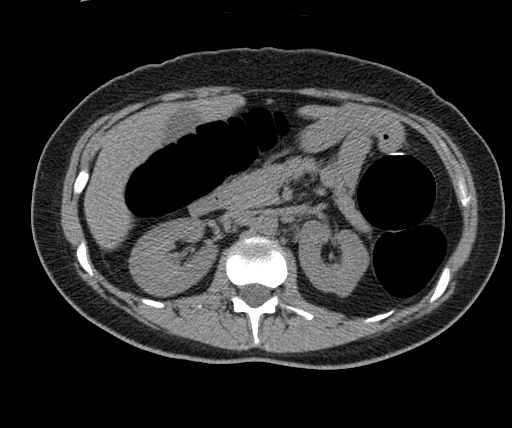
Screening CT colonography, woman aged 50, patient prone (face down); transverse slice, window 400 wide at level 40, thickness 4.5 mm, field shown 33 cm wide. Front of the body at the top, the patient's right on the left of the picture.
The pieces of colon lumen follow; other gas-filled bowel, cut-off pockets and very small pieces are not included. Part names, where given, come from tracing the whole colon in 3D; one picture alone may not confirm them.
In pixels: boxes by their left, top, right and bottom edges, outlines as x,y pairs in turn, points as (x, y).
Height: about 10 cm above the iliac crests. Colon lumen: 4 pieces.
1. Transverse colon running into the hepatic flexure, on the patient's right: outline (232,120,242,122,256,149,245,166,227,173,222,171,220,181,169,210,142,214,131,207,131,181,152,158,173,145,179,151,180,142,187,137,200,140,198,130,209,125,223,123,234,135); 3.5 cm wide; gas-filled, no fluid.
2. Transverse colon, near the midline: (l=247, t=112, r=273, b=145); 1.4 cm wide; gas-filled, no fluid.
3. Transverse colon, on the patient's left: (l=359, t=157, r=433, b=228); 4.5 cm wide; gas-filled, no fluid.
4. Descending colon, on the patient's left: (l=374, t=229, r=442, b=294); 3.7 cm wide; gas only.
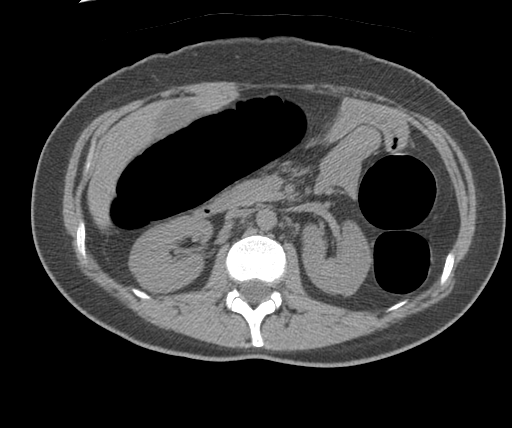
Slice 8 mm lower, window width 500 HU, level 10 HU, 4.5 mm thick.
The open lumen of the colon shows in 4 places.
1. Hepatic flexure, on the patient's right: outline (116,202,122,204,135,215,138,216,143,220,144,223,135,225,126,225,120,223,116,220,113,212); 1.1 cm wide; gas only.
2. Transverse colon running into the hepatic flexure, on the patient's right: outline (270,98,279,99,286,112,287,106,296,109,303,121,298,138,277,155,204,200,159,218,144,214,118,193,128,167,156,144,199,120,230,111,238,114,240,104); 4.7 cm wide; no fluid.
3. Transverse colon, on the patient's left: (l=360, t=157, r=434, b=228); 4.5 cm wide; no fluid.
4. Descending colon, on the patient's left: (l=375, t=232, r=428, b=292); 3.2 cm wide; no fluid.
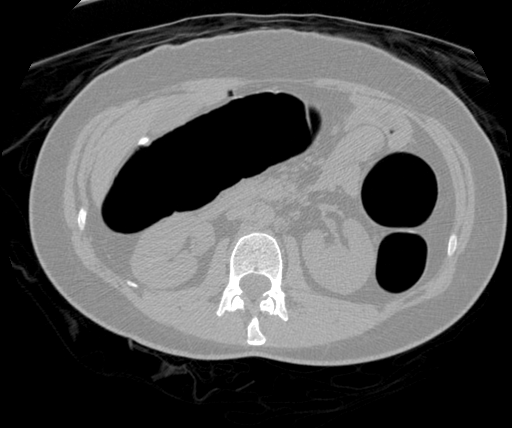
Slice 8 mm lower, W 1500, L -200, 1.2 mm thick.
Colon lumen: 3 pieces.
1. Transverse colon running into the hepatic flexure, across the midline: outline (262,93,283,93,298,99,311,134,310,111,317,115,317,129,304,150,259,173,240,178,197,208,174,210,140,230,116,231,105,222,103,203,120,170,136,151,233,100); 5.2 cm wide; gas-filled, no fluid.
2. Transverse colon, on the patient's left: (l=362, t=153, r=436, b=226); 4.6 cm wide; no fluid.
3. Descending colon, on the patient's left: (l=376, t=233, r=426, b=292); 3.1 cm wide; no fluid.